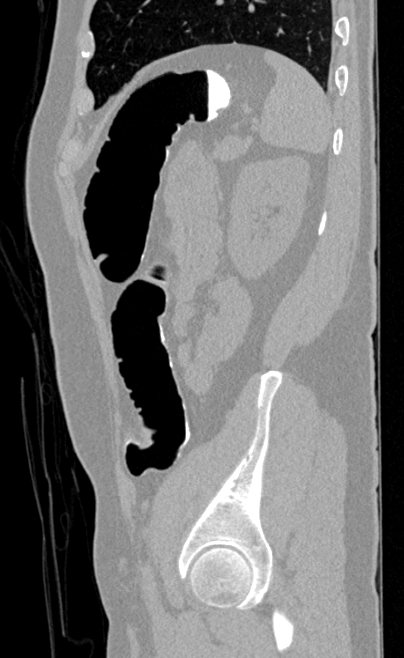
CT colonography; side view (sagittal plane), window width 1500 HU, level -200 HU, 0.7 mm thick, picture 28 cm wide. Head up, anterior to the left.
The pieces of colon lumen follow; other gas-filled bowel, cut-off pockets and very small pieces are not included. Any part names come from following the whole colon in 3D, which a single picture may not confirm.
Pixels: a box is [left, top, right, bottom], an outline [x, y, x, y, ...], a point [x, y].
Position: supine, as the fluid layers on the back side.
The plane lies 9 cm left of the midline. Colon lumen: 2 pieces.
1. Left colic (splenic) flexure running into the transverse colon: outline [197, 71, 212, 71, 222, 77, 229, 91, 228, 102, 211, 119, 198, 120, 190, 112, 182, 124, 175, 124, 170, 142, 164, 146, 139, 262, 122, 281, 110, 280, 100, 267, 109, 254, 101, 252, 94, 258, 84, 221, 85, 199, 91, 179, 100, 171, 97, 160, 101, 149, 111, 140, 109, 131, 118, 112, 137, 89, 165, 74]; 4.5 cm wide; about 5% fluid, tagged bright, near 1120 HU, up to 18 mm deep, fluid at [204, 71, 229, 119].
2. Descending colon near the sigmoid colon: outline [137, 280, 153, 284, 164, 294, 163, 310, 156, 316, 159, 341, 167, 354, 189, 437, 178, 446, 167, 467, 148, 466, 134, 474, 127, 464, 128, 446, 148, 449, 155, 442, 152, 437, 157, 430, 145, 425, 142, 408, 135, 405, 130, 394, 133, 391, 120, 373, 123, 358, 115, 353, 111, 320, 120, 297]; 3.2 cm wide; under 5% fluid, tagged (670 HU), fluid at [182, 421, 189, 443].